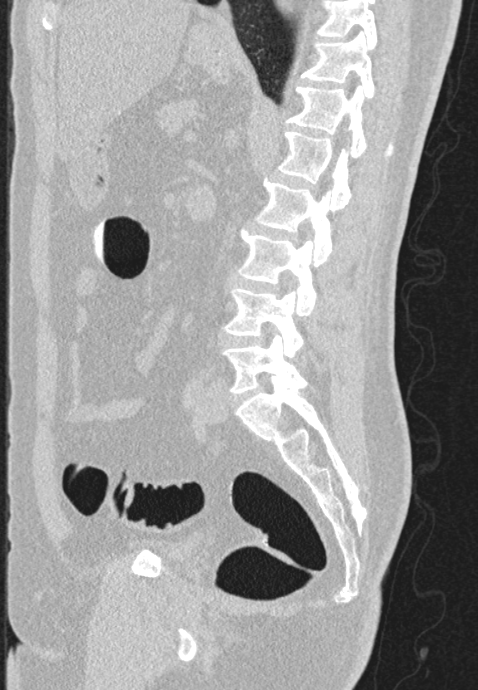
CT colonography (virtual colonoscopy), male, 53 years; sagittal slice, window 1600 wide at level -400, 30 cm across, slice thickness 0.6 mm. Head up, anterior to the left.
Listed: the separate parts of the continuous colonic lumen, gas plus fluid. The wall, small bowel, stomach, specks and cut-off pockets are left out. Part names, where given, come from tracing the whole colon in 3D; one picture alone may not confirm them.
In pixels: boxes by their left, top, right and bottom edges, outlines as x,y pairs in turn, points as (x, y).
The fluid lies against the front wall of the bowel, so the patient is prone (lying on the front).
The plane lies 2 cm left of the midline. 6 separate pieces of colon lumen.
1. Sigmoid colon: (l=63, t=465, r=106, b=514); 2.3 cm wide; no fluid.
2. Transverse colon: (l=94, t=217, r=148, b=278); 3.2 cm wide; about 15% fluid, contrast-tagged, about 450 HU, up to 8 mm deep, fluid at (l=94, t=222, r=105, b=263).
3. Sigmoid colon: (l=114, t=484, r=125, b=512); 0.5 cm wide; filled with gas.
4. Sigmoid colon: (l=127, t=483, r=203, b=528); 2.2 cm wide; filled with gas.
5. Rectum: (l=216, t=547, r=310, b=599); 3.2 cm wide; gas only.
6. Rectosigmoid region: outline (244,473,262,476,300,505,324,549,325,563,320,570,302,566,281,549,270,546,268,533,245,521,237,511,230,499,233,498,230,486); 2.9 cm wide; almost all gas.